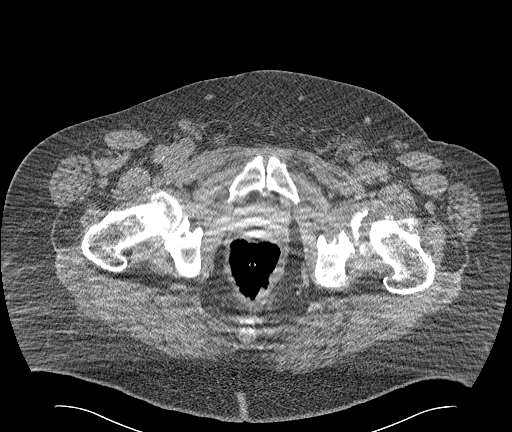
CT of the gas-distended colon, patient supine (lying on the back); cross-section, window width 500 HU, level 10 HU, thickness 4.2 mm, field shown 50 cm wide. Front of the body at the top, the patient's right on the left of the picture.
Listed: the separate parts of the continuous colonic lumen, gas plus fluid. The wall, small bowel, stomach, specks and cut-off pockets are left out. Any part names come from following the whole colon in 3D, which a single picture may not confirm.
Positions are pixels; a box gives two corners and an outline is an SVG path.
Height: about 19 cm below the top of the iliac crests. The open lumen of the colon shows in one place.
1. Rectum, near the midline: outline M234 242H245L255 247L268 244L279 250L274 267L267 275L265 286L260 285L252 297L242 290L241 284L237 282L233 272L231 255Z; 3.6 cm wide; gas-filled; some tagged residue lies along the wall.